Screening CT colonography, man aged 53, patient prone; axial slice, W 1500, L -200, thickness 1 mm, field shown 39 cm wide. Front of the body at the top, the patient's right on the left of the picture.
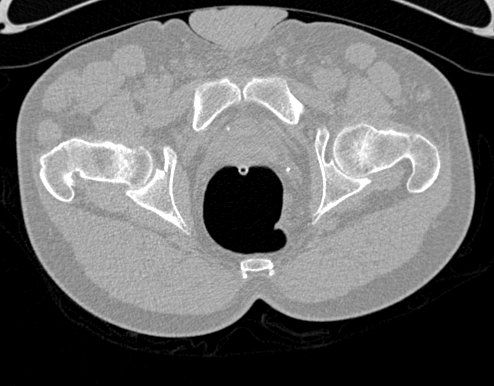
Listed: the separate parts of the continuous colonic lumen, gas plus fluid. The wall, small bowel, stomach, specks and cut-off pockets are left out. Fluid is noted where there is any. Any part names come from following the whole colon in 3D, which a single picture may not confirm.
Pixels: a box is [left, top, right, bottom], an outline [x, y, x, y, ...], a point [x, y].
The slice lies about 16 cm below the iliac crests. One piece of colon lumen.
1. Rectum, near the midline: [203, 167, 285, 253]; 5.6 cm wide.